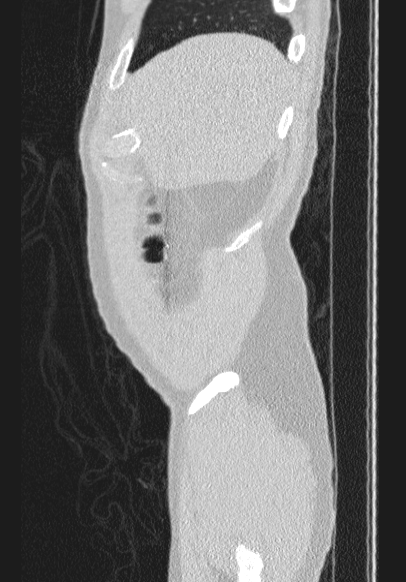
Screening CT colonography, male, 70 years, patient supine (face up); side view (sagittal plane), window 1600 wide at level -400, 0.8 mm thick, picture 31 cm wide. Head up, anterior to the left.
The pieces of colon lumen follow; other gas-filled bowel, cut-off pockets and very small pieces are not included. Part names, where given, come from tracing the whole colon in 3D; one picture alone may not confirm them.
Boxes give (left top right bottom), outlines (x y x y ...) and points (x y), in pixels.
The plane lies 14 cm right of the midline. The open lumen of the colon shows in one place.
1. Upper cecum or lowest ascending colon: (144 238 162 262); 1.0 cm wide; filled with gas.